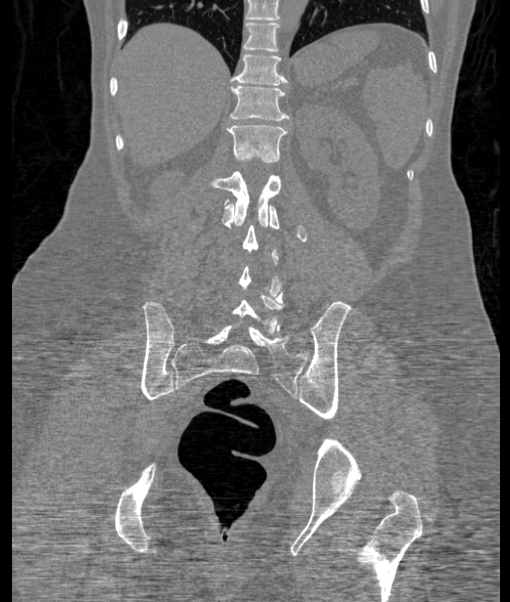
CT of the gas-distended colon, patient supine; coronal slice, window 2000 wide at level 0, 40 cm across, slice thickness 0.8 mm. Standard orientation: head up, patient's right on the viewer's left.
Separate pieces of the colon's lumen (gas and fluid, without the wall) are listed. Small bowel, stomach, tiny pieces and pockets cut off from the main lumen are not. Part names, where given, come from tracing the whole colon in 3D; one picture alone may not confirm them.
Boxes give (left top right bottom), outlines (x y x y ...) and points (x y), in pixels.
Colon lumen: one piece.
1. Colonic loop, near the midline: outline (231 380 243 383 249 392 230 398 229 404 253 404 263 410 272 423 275 439 268 452 261 455 230 450 235 457 258 463 265 478 228 527 222 525 226 523 220 521 216 511 231 509 215 506 218 505 201 481 180 462 178 447 193 418 205 412 224 415 255 429 260 427 205 403 204 396 209 391); 4.0 cm wide; gas-filled, no fluid.